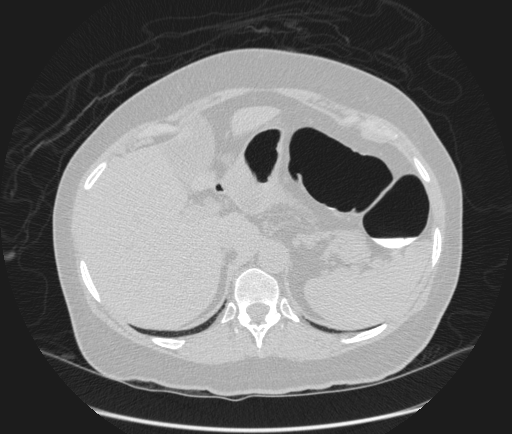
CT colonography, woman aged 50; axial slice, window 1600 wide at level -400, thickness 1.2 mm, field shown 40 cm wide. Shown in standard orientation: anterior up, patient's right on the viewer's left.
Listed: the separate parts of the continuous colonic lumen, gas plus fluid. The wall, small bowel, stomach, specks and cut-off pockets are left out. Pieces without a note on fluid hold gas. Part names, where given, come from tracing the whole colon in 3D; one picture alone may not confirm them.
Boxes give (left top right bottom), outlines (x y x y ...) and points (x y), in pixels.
Position: supine (lying on the back), as the fluid layers on the posterior side.
The slice lies about 17 cm above the top of the iliac crests. The open lumen of the colon shows in 2 places.
| Part | Side | Place | Width | Content |
| --- | --- | --- | --- | --- |
| left colic (splenic) flexure running into the transverse colon | on the patient's left | outline (303 128 320 132 361 156 379 159 391 180 359 211 354 206 339 210 317 200 304 185 302 174 297 172 295 178 289 170 290 143 295 132) | 4.6 cm | gas |
| descending colon near the left colic (splenic) flexure | on the patient's left | (363 175 428 247) | 4.1 cm | fluid fills about 10%, tagged (960 HU), up to 9 mm deep, fluid at (372 236 418 247) |
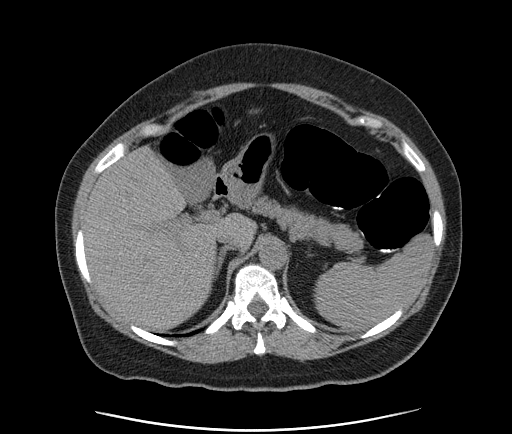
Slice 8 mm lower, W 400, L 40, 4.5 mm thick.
4 separate pieces of colon lumen.
| Part | Side | Place | Width | Content |
| --- | --- | --- | --- | --- |
| transverse colon running into the right colic (hepatic) flexure | on the patient's right | (164 135 196 162) | 1.8 cm | gas |
| transverse colon near the right colic (hepatic) flexure | on the patient's right | (179 112 215 145) | 2.3 cm | gas |
| left colic (splenic) flexure running into the transverse colon | on the patient's left | (283 126 386 207) | 4.0 cm | gas |
| descending colon near the left colic (splenic) flexure | on the patient's left | (358 179 427 251) | 3.9 cm | a little fluid, tagged bright, near 210 HU, up to 4 mm deep, fluid at (380 247 391 251) |
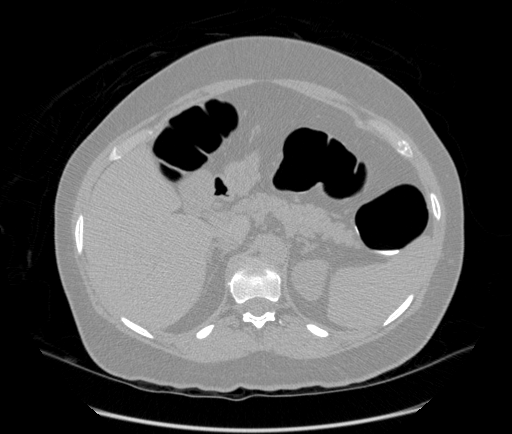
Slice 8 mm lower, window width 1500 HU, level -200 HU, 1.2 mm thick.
The open lumen of the colon shows in 4 places.
| Part | Side | Place | Width | Content |
| --- | --- | --- | --- | --- |
| transverse colon running into the right colic (hepatic) flexure | on the patient's right | outline (211 100 231 105 237 121 226 136 220 135 221 141 212 151 194 146 206 160 198 167 186 170 156 155 154 144 160 134 171 127 170 120 194 106 207 114 206 103) | 2.9 cm | gas |
| right colic (hepatic) flexure | on the patient's right | (161 164 180 179) | 0.7 cm | gas |
| transverse colon near the left colic (splenic) flexure | on the patient's left | (273 128 364 197) | 3.7 cm | gas |
| descending colon near the left colic (splenic) flexure | on the patient's left | (355 185 427 255) | 4.3 cm | 5% of it is fluid, tagged bright, near 650 HU, up to 5 mm deep, fluid at (373 249 399 255) |